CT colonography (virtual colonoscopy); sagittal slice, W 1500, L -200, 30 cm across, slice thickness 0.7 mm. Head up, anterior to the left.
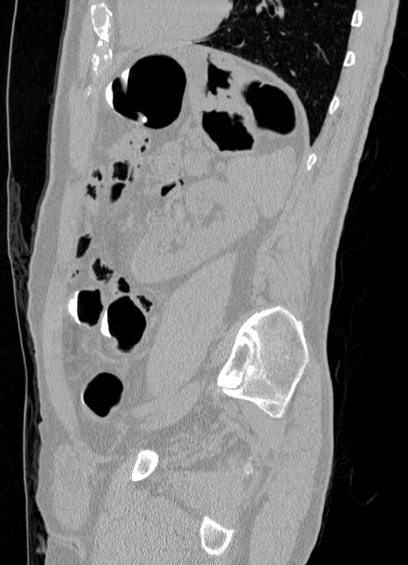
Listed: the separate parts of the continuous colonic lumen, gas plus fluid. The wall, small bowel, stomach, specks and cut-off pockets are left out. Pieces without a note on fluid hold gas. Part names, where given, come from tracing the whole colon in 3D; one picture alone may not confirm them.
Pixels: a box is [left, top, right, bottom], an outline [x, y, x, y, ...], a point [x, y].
The fluid lies against the front wall of the bowel, so the patient is prone (face down).
The plane lies 5 cm left of the midline. Colon lumen: 5 pieces.
| Part | Place | Width | Content |
| --- | --- | --- | --- |
| sigmoid colon | [69, 290, 102, 325] | 2.2 cm | 25% of it is fluid, contrast-tagged, about 1030 HU, up to 9 mm deep, fluid at [69, 292, 80, 321] |
| sigmoid colon | [84, 373, 122, 415] | 2.4 cm | gas |
| sigmoid colon | [101, 297, 145, 349] | 2.7 cm | 10% of it is fluid, contrast-tagged, about 1130 HU, up to 8 mm deep, fluid at [101, 316, 111, 335] |
| transverse colon | [106, 56, 185, 127] | 4.2 cm | 5% of it is fluid, tagged (980 HU), up to 6 mm deep, fluid at [123, 69, 130, 80] and [106, 82, 113, 106] |
| descending colon near the splenic flexure | [244, 82, 294, 133] | 2.8 cm | gas |